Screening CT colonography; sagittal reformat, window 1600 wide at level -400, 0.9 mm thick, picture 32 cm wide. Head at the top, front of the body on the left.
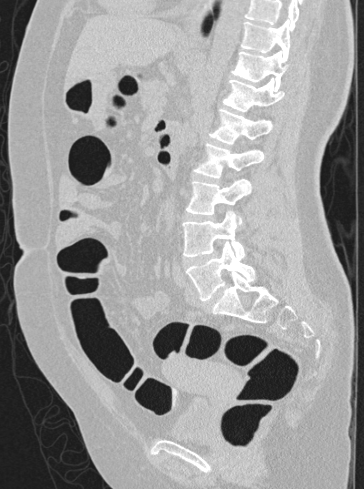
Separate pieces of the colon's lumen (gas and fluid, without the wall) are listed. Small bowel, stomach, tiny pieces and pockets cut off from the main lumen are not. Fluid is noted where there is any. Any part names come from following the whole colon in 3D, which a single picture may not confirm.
Boxes give (left top right bottom), outlines (x y x y ...) and points (x y), in pixels.
The fluid lies against the posterior wall of the bowel, so the patient is supine (face up).
The plane lies 1 cm left of the midline. 13 separate pieces of colon lumen.
Sigmoid colon at (57 239 106 272): 2.7 cm wide. Sigmoid colon at (66 277 97 293): 1.4 cm wide. Transverse colon at (69 136 109 184): 3.4 cm wide. Sigmoid colon at outline (79 299 96 299 99 302 107 327 116 332 132 358 130 368 119 381 113 381 100 371 82 347 71 308 72 302): 3.2 cm wide. Transverse colon at (114 96 124 105): 0.7 cm wide. Transverse colon at (119 76 137 94): 1.5 cm wide. Sigmoid colon at outline (136 368 139 369 142 372 142 374 133 389 131 390 128 389 124 383): 0.9 cm wide. Sigmoid colon at (135 379 178 414): 2.5 cm wide, about 10% fluid, near 160 HU, up to 8 mm deep, fluid at (170 391 178 409). Sigmoid colon at outline (174 322 187 324 183 339 177 351 174 349 171 350 164 358 161 358 154 349 153 342 159 331 168 324): 2.2 cm wide. Sigmoid colon at (186 326 220 358): 2.5 cm wide. Rectum at (222 404 270 444): 2.9 cm wide. Rectosigmoid region at (225 335 266 364): 2.5 cm wide. Rectum near the sigmoid colon at outline (275 349 286 354 296 364 297 371 290 389 283 396 273 400 237 398 251 379 248 373 250 370): 3.5 cm wide.